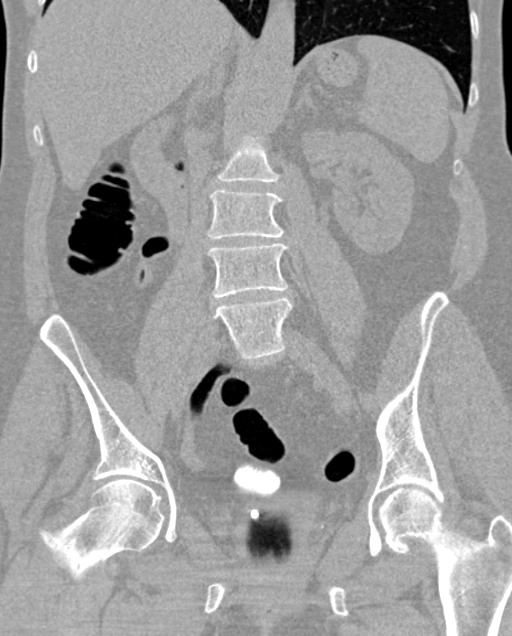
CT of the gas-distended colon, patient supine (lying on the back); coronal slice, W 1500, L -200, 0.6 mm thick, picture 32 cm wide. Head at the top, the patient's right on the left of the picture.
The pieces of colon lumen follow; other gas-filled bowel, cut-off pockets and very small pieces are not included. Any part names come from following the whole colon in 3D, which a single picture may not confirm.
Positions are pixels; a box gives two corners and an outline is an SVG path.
5 separate pieces of colon lumen.
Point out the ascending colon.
On the patient's right, x1=69 y1=183 x2=132 y2=273, 3.0 cm wide, filled with gas; on the patient's right, x1=103 y1=175 x2=127 y2=187, 0.4 cm wide, no fluid.
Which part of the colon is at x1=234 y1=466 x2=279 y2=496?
Sigmoid colon, 1.3 cm wide, fluid-filled, almost no gas, contrast-tagged, about 740 HU.
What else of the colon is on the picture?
Sigmoid colon, near the midline, outline M245 409H254L261 416L267 428L280 441L283 452L276 460L271 461L253 455L250 452L249 445L243 442L241 436L236 432L234 417L236 413Z, 1.8 cm wide, gas-filled, no fluid.
Sigmoid colon, on the patient's left, x1=326 y1=452 x2=353 y2=480, 1.4 cm wide, filled with gas.